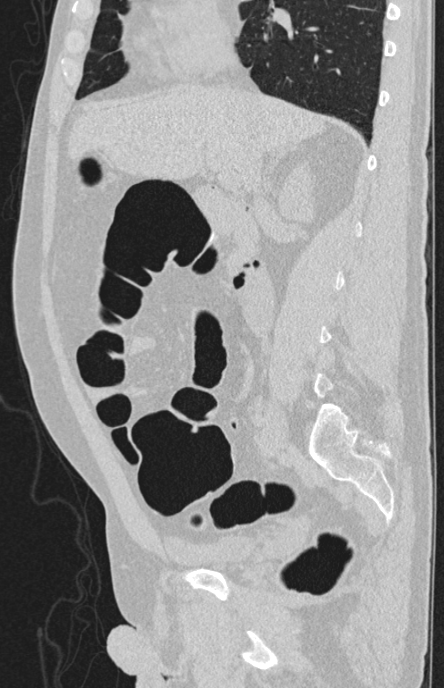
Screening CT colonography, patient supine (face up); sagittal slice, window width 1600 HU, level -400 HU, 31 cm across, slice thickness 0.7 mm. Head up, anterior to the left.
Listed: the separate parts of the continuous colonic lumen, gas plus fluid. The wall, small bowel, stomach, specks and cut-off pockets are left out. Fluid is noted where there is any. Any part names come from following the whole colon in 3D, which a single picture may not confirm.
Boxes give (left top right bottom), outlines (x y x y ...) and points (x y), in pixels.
The plane lies 4 cm right of the midline. Colon lumen: 6 pieces.
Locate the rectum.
Outline (325 534 343 539 351 554 334 584 320 594 289 588 282 572 308 549 317 549 319 537), 3.0 cm wide.
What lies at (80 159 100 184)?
Transverse colon, 1.3 cm wide.
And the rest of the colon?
Transverse colon running into the hepatic flexure, outline (145 181 171 182 182 188 210 232 202 249 188 264 178 264 174 259 178 253 175 248 166 254 160 270 143 266 151 279 146 285 115 271 117 277 138 288 141 296 131 317 111 310 119 321 106 321 99 293 107 268 104 254 108 233 117 205 126 192), 5.2 cm wide.
Cecum, (132 411 232 514), 5.1 cm wide.
Hepatic flexure running into the ascending colon, outline (209 247 215 251 215 260 212 267 209 270 205 271 204 273 199 273 198 271 193 269 193 266), 1.1 cm wide.
Sigmoid colon, (210 481 293 527), 2.8 cm wide.